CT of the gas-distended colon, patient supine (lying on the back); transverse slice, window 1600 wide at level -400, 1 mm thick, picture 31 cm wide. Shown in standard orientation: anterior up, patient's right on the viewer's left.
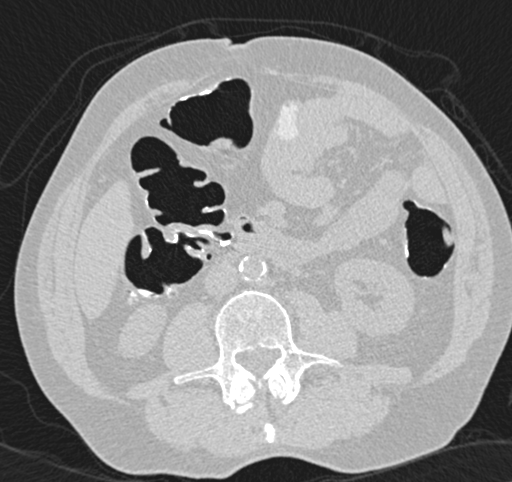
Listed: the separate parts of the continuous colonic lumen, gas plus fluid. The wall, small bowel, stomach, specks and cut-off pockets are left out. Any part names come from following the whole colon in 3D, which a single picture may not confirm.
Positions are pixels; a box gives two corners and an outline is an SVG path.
The slice lies about 3 cm above the iliac crests. 4 separate pieces of colon lumen.
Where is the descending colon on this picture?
On the patient's left, outline M407 201L412 202L418 209L430 211L448 226L444 224L441 227V236L447 248L453 246L452 250L441 268L433 275H420L409 264L406 222L410 212L404 206V202Z, 2.2 cm wide, gas, with bright residue at its wall.
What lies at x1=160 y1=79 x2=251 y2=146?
Transverse colon, 2.9 cm wide, gas-filled; some tagged residue lies along the wall.
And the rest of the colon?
Right colic (hepatic) flexure running into the ascending colon, on the patient's right, outline M149 228L158 230L163 240L169 244H173L176 237L177 244L180 234L186 238L191 234L193 238L206 240L194 241L199 248L188 243L182 245L190 257L201 262V266L182 282L163 281L159 293L136 286L126 274V252L136 236L140 238L141 259L150 256L153 247L145 230Z, 2.4 cm wide, gas-filled; some tagged residue lies along the wall.
Right colic (hepatic) flexure, on the patient's right, outline M145 137L156 138L167 145L182 168L205 174L202 180L192 182L194 187L202 188L211 182L221 187L222 202L200 209L202 214L221 210L223 216L218 224L192 225L181 221L162 224L156 219L163 212L149 205V191L140 184V179L161 168L137 171L131 157L134 145Z, 2.7 cm wide, gas-filled; some tagged residue lies along the wall.